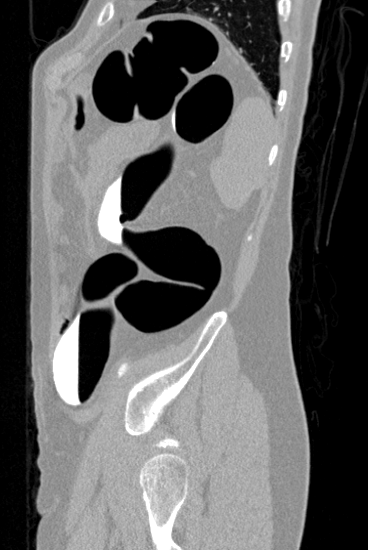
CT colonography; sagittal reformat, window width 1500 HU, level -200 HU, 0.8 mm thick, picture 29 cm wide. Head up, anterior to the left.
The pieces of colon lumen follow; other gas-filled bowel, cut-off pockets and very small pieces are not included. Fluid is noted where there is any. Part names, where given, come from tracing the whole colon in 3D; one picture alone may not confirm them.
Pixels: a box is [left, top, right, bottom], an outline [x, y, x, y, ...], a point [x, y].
Position: prone (lying on the front), as the fluid layers on the front side.
The plane lies 10 cm left of the midline. Colon lumen: 6 pieces.
Loop of colon at [53, 310, 112, 404]: 4.0 cm wide, 45% of it is fluid, tagged (960 HU), up to 23 mm deep, fluid at [53, 314, 81, 404]. Loop of colon at [82, 253, 136, 299]: 2.6 cm wide. Loop of colon at outline [158, 20, 189, 20, 204, 28, 217, 43, 216, 56, 207, 67, 194, 73, 183, 66, 179, 68, 186, 84, 162, 116, 146, 118, 136, 102, 130, 120, 110, 119, 94, 99, 97, 71, 109, 54, 120, 51, 124, 69, 132, 77, 129, 55, 135, 55, 133, 49, 143, 38, 153, 42, 153, 34, 147, 28]: 3.8 cm wide. Loop of colon at outline [164, 147, 168, 147, 171, 153, 168, 172, 136, 216, 119, 223, 98, 223, 97, 213, 107, 188, 124, 174, 131, 163]: 3.1 cm wide, about 30% fluid, tagged (990 HU), up to 21 mm deep, fluid at [97, 176, 123, 223]. Loop of colon at outline [98, 226, 121, 226, 133, 234, 167, 227, 190, 229, 217, 255, 218, 281, 207, 300, 179, 323, 157, 331, 142, 331, 124, 317, 115, 302, 129, 285, 149, 281, 205, 288, 160, 275, 125, 242, 102, 237]: 4.2 cm wide, 5% of it is fluid, contrast-tagged, about 1020 HU, up to 20 mm deep, fluid at [98, 226, 123, 243]. Loop of colon at [176, 75, 232, 142]: 3.7 cm wide, gas, with bright residue at its wall.